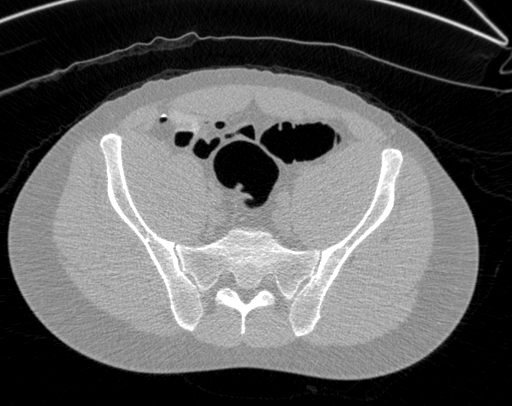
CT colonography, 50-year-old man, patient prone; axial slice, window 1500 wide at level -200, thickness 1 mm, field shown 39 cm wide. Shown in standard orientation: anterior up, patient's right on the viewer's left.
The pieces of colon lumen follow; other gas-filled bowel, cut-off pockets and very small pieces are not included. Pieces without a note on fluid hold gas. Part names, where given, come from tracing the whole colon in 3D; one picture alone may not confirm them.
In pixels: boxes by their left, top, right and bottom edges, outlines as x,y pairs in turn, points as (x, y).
Level: about 6 cm below the iliac crests. Colon lumen: 2 pieces.
Sigmoid colon near the rectum, near the midline, at outline (237,141,257,146,272,160,277,169,277,176,265,200,258,205,247,203,254,197,242,190,245,186,241,182,237,181,233,187,229,187,217,177,214,166,217,153): 3.0 cm wide. Sigmoid colon near the descending colon, on the patient's left, at (l=261, t=122, r=334, b=162): 2.6 cm wide.